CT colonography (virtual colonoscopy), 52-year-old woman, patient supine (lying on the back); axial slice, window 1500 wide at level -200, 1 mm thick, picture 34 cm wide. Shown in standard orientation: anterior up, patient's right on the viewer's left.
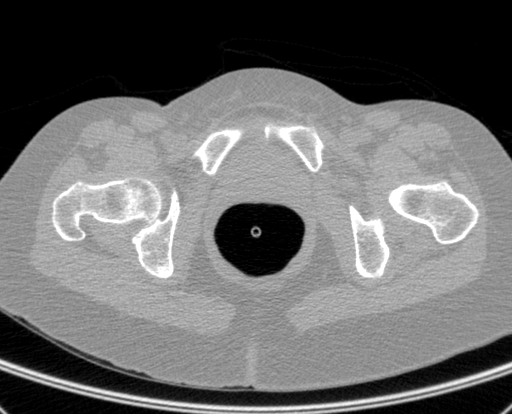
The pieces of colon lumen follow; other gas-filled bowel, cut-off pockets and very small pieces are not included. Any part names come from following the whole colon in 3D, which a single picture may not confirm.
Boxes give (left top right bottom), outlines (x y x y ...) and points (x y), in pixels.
Level: about 15 cm below the iliac crests. The open lumen of the colon shows in one place.
Rectum, near the midline, at (215 204 303 275): 4.5 cm wide, no fluid.